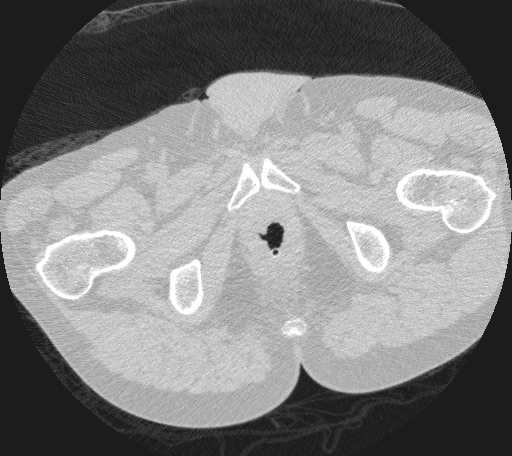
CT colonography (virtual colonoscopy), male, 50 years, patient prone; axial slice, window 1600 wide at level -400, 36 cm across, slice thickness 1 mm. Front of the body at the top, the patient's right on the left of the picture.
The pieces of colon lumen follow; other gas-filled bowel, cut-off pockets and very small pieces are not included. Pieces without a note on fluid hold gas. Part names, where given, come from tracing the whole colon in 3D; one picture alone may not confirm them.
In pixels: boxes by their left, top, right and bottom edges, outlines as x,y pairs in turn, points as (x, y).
Level: about 17 cm below the iliac crests. The open lumen of the colon shows in one place.
Rectum at outline (277,223,278,226,282,228,280,239,281,241,279,242,278,246,273,246,271,248,268,241,261,235,265,236,269,230,268,227,272,224): 1.0 cm wide.